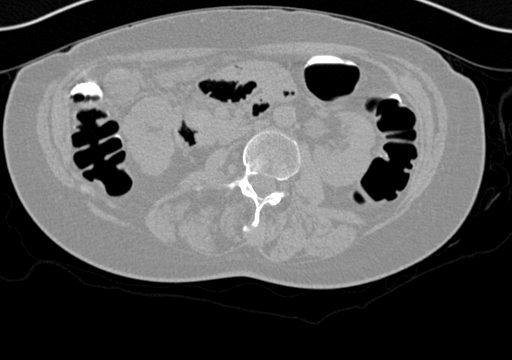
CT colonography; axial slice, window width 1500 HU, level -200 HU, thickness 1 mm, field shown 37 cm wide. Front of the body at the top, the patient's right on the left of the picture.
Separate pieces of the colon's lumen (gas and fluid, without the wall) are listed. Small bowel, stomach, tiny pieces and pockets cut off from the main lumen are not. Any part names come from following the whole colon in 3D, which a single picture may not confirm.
Positions are pixels; a box gives two corners and an outline is an SVG path.
Position: prone, as the fluid layers on the front side.
Level: about 6 cm above the top of the iliac crests. The open lumen of the colon shows in 5 places.
Right colic (hepatic) flexure, on the patient's right, at outline M88 81L96 84L101 94L89 95L88 98L87 95H84L83 99L74 100V95L71 94L72 89L78 84Z: 1.0 cm wide, about 85% fluid, tagged bright, near 1110 HU, up to 12 mm deep, fluid at x1=71 y1=81 x2=101 y2=97. Right colic (hepatic) flexure, on the patient's right, at outline M94 109L104 115L95 118L97 127L109 121L115 122L118 127L113 133L97 140L98 145L112 138L120 141V147L103 156L107 161L119 152H124L123 159L116 163L115 167L128 176L131 184L125 192L117 195L108 193L100 179L94 177L90 180L83 175L94 167L92 162L81 168L74 160L77 152L86 150L91 145L88 142L79 146L73 144L72 135L78 133L83 124L77 115L82 111Z: 1.8 cm wide, gas only. Transverse colon near the splenic flexure, on the patient's left, at x1=305 y1=56 x2=358 y2=99: 3.0 cm wide, fluid fills about 20%, tagged bright, near 900 HU, up to 9 mm deep, fluid at x1=307 y1=56 x2=354 y2=67. Descending colon, on the patient's left, at outline M388 143L410 144L414 147L416 156L409 160L410 168L405 166L402 169L404 173L408 174V177L403 188L394 191L395 197L392 199L383 197L376 200L367 192L361 181L373 160L376 158L386 162L390 160L384 149V145Z: 2.5 cm wide, gas only. Descending colon near the splenic flexure, on the patient's left, at outline M372 100L377 103L382 100H396L400 108L409 110L414 116V123L411 128L415 133L414 138L387 137L399 134L403 131L401 129L381 130L377 124L382 117L380 113L377 114L378 104H374L370 109L367 108V105Z: 1.7 cm wide, gas, with bright residue at its wall.